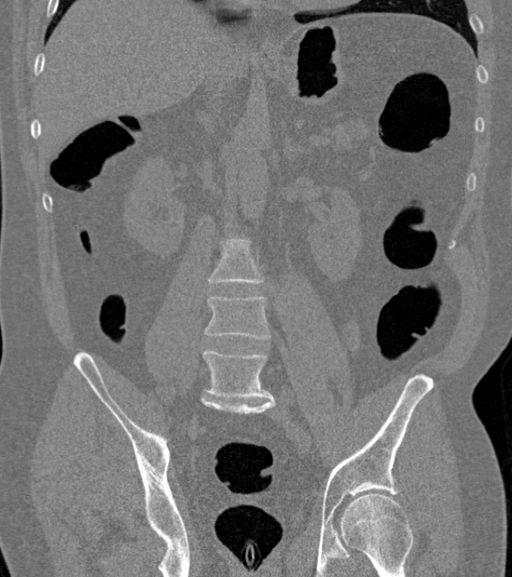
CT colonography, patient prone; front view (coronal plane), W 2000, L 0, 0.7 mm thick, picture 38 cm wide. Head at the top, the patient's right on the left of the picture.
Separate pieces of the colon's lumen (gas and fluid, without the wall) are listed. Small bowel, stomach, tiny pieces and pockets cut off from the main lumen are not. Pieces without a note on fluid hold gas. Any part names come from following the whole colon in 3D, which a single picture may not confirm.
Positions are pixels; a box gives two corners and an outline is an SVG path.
Colon lumen: 8 pieces.
Hepatic flexure running into the ascending colon, on the patient's right, at outline M106 121L120 126L133 139L132 143L106 157L99 172L86 180L89 186L79 189L81 185L63 186L58 183L51 174V164L76 137Z: 2.9 cm wide. Cecum, on the patient's right, at x1=81 y1=231 x2=89 y2=251: 0.6 cm wide. Hepatic flexure, on the patient's right, at x1=119 y1=116 x2=139 y2=129: 0.8 cm wide. Rectum, near the midline, at outline M239 506L261 509L281 528L279 540L256 568L260 559L253 566L255 560L253 544L259 558L261 552L254 539L247 538L240 550L241 554L245 549L244 560L247 567L217 535L215 526L218 516L230 508Z: 2.6 cm wide. Upper rectum or lowest sigmoid colon, near the midline, at x1=216 y1=443 x2=271 y2=493: 3.1 cm wide. Descending colon near the sigmoid colon, on the patient's left, at x1=377 y1=286 x2=439 y2=358: 3.1 cm wide. Descending colon running into the splenic flexure, on the patient's left, at x1=379 y1=73 x2=449 y2=151: 4.6 cm wide. Descending colon, on the patient's left, at x1=384 y1=207 x2=435 y2=268: 2.9 cm wide.